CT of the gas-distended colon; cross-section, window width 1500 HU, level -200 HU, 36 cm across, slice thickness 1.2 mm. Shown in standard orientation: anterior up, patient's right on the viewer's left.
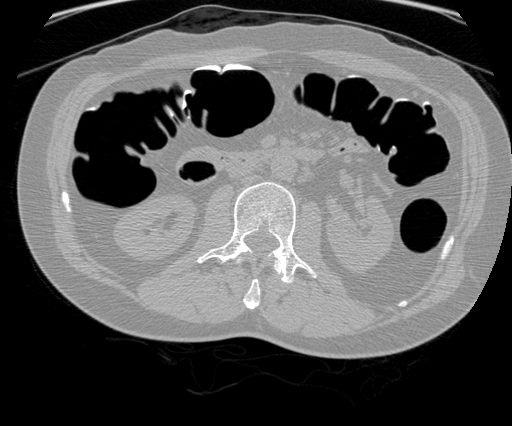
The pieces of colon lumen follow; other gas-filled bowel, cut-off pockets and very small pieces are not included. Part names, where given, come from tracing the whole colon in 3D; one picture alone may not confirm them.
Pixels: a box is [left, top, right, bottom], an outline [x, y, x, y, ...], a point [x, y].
The fluid lies against the anterior wall of the bowel, so the patient is prone (face down).
The slice lies about 9 cm above the top of the iliac crests. 4 separate pieces of colon lumen.
| Part | Side | Place | Width | Content |
| --- | --- | --- | --- | --- |
| loop of colon | on the patient's right | outline [171, 89, 181, 92, 174, 96, 181, 118, 169, 104, 161, 106, 174, 125, 174, 134, 155, 115, 153, 120, 166, 137, 161, 147, 149, 148, 141, 140, 141, 153, 129, 144, 123, 145, 129, 156, 139, 159, 140, 166, 152, 171, 155, 185, 150, 193, 121, 207, 83, 195, 73, 175, 75, 159, 90, 159, 87, 151, 75, 146, 82, 115, 110, 103, 117, 93, 168, 93] | 3.7 cm | gas, with bright residue at its wall |
| loop of colon | near the midline | [185, 64, 273, 136] | 4.4 cm | fluid fills about 5%, contrast-tagged, about 1160 HU, fluid at [196, 64, 252, 75] |
| loop of colon | on the patient's left | outline [310, 74, 332, 79, 330, 113, 336, 105, 339, 84, 350, 75, 360, 76, 377, 92, 367, 110, 383, 97, 391, 99, 380, 125, 399, 102, 417, 105, 423, 115, 429, 106, 435, 123, 424, 133, 435, 134, 444, 141, 448, 153, 444, 168, 412, 185, 399, 183, 398, 175, 389, 169, 390, 159, 398, 152, 394, 144, 385, 153, 377, 142, 374, 146, 358, 134, 350, 121, 335, 119, 305, 104, 304, 80] | 3.0 cm | gas, with bright residue at its wall |
| loop of colon | on the patient's left | [400, 199, 445, 251] | 3.0 cm | no fluid |